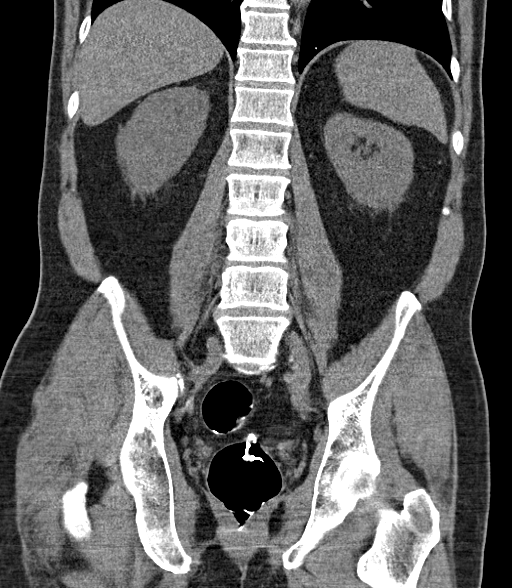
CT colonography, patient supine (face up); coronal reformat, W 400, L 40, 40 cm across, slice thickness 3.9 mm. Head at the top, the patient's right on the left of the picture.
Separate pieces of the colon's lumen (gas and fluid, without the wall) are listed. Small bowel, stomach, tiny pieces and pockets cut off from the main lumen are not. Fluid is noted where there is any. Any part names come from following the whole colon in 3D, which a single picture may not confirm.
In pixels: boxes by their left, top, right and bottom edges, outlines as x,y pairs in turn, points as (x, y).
3 separate pieces of colon lumen.
1. Sigmoid colon, on the patient's right: (l=203, t=382, r=250, b=431); 2.8 cm wide; gas-filled; some tagged residue lies along the wall.
2. Rectum: (l=209, t=444, r=245, b=509); 2.6 cm wide; gas, with bright residue at its wall.
3. Rectum, near the midline: outline (252,446,267,456,274,465,279,475,280,486,275,494,262,500,258,507,249,510,245,506,247,503,245,494,248,489,251,464,257,460,265,466,267,465,262,457,253,454); 2.5 cm wide; gas, with bright residue at its wall.